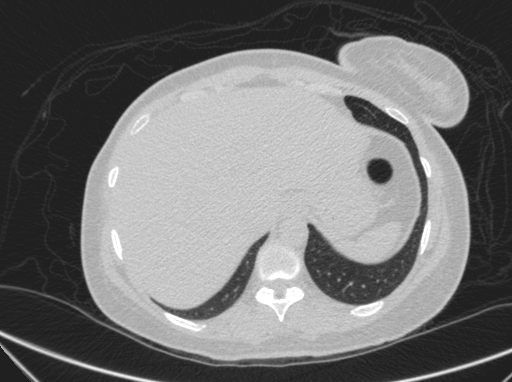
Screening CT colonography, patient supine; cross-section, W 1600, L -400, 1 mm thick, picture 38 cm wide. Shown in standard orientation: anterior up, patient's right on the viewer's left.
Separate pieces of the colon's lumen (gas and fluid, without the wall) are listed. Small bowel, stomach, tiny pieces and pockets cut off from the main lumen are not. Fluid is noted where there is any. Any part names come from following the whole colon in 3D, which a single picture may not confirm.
Positions are pixels; a box gives two corners and an outline is an SVG path.
Height: about 19 cm above the top of the iliac crests. One piece of colon lumen.
| Part | Side | Place | Width |
| --- | --- | --- | --- |
| splenic flexure | on the patient's left | x1=368 y1=160 x2=391 y2=182 | 1.5 cm |
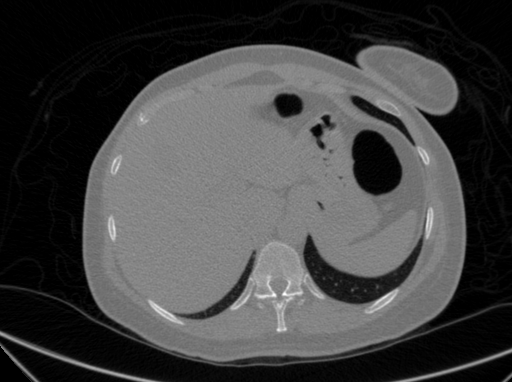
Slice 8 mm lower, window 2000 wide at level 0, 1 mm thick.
The open lumen of the colon shows in 2 places.
| Part | Side | Place | Width |
| --- | --- | --- | --- |
| transverse colon | near the midline | x1=276 y1=95 x2=301 y2=115 | 1.4 cm |
| splenic flexure | on the patient's left | x1=353 y1=131 x2=400 y2=193 | 3.4 cm |
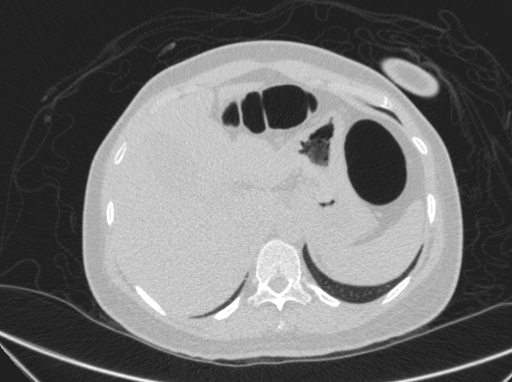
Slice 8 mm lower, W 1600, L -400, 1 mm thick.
3 separate pieces of colon lumen.
| Part | Side | Place | Width |
| --- | --- | --- | --- |
| transverse colon | on the patient's right | x1=224 y1=104 x2=238 y2=124 | 1.0 cm |
| transverse colon | near the midline | x1=242 y1=85 x2=315 y2=132 | 3.1 cm |
| splenic flexure | on the patient's left | x1=345 y1=120 x2=405 y2=203 | 4.2 cm |